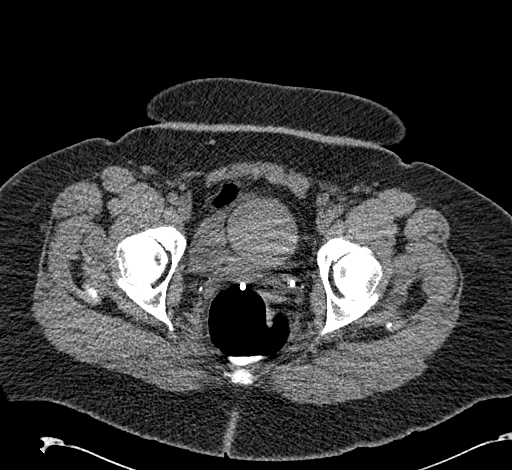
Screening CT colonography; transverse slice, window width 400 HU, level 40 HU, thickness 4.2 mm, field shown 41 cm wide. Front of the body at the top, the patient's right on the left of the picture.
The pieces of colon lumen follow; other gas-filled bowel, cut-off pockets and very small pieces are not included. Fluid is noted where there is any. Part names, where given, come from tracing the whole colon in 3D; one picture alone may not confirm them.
Pixels: a box is [left, top, right, bottom], an outline [x, y, x, y, ...], a point [x, y].
Position: supine, as the fluid layers on the posterior side.
Height: about 13 cm below the top of the iliac crests. The open lumen of the colon shows in one place.
| Part | Side | Place | Width | Content |
| --- | --- | --- | --- | --- |
| colon | near the midline | [210, 286, 282, 363] | 4.3 cm | about 10% fluid, tagged bright, near 560 HU, up to 10 mm deep, fluid at [229, 352, 267, 363] |
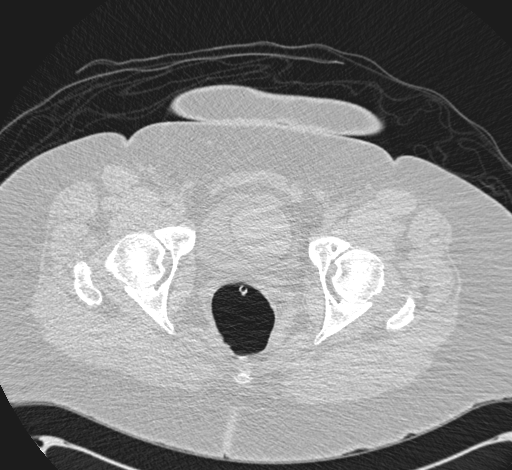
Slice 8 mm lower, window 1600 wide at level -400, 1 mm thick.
The open lumen of the colon shows in one place.
| Part | Side | Place | Width |
| --- | --- | --- | --- |
| colon | near the midline | [212, 285, 274, 353] | 4.1 cm |
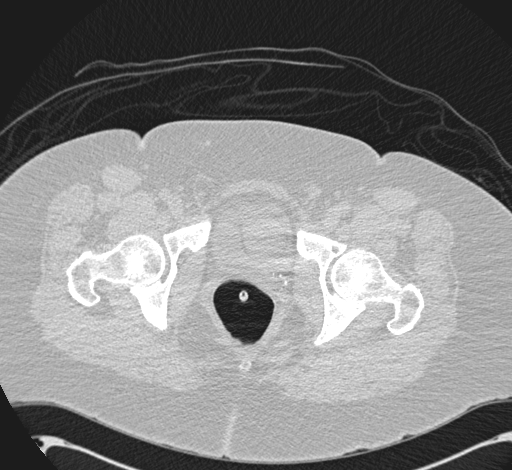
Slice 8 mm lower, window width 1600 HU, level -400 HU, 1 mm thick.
Colon lumen: one piece.
| Part | Side | Place | Width |
| --- | --- | --- | --- |
| rectum | near the midline | [214, 282, 273, 341] | 3.9 cm |